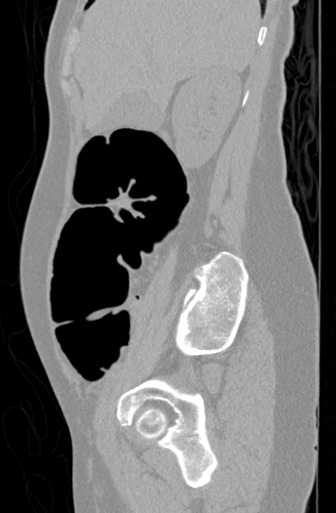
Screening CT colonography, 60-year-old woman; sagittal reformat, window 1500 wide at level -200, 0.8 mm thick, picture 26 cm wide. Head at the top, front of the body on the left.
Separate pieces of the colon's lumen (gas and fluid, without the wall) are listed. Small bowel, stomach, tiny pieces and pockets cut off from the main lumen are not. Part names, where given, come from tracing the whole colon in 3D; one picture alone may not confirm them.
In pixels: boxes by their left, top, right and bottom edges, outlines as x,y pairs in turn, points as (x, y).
The fluid lies against the back wall of the bowel, so the patient is supine.
The plane lies 6 cm right of the midline. The open lumen of the colon shows in one place.
1. Stretch from the right colic (hepatic) flexure to the cecum: outline (119,129,161,139,192,194,176,224,150,251,138,252,139,266,116,256,127,271,124,300,84,318,91,322,125,310,150,322,129,328,117,358,89,380,57,338,56,329,74,320,54,321,51,283,61,232,76,210,106,207,123,223,122,209,144,219,132,204,158,198,131,197,134,177,104,203,74,197,83,147,95,136,108,144); 5.3 cm wide; under 5% fluid, untagged (40 HU), up to 17 mm deep, fluid at (l=129, t=313, r=150, b=328).